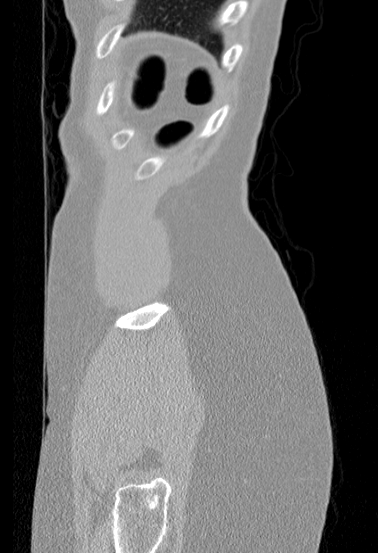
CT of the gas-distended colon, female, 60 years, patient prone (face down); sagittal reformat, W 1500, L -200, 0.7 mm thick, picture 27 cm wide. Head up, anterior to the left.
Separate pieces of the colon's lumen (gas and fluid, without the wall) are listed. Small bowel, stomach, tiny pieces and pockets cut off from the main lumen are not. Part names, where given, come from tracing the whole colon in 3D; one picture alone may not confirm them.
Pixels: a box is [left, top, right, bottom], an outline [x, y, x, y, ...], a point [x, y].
The plane lies 11 cm left of the midline. The open lumen of the colon shows in 3 places.
1. Left colic (splenic) flexure running into the transverse colon: [133, 57, 163, 107]; 1.6 cm wide; no fluid.
2. Descending colon: outline [176, 122, 186, 122, 191, 125, 191, 129, 182, 137, 175, 141, 169, 142, 168, 144, 164, 145, 161, 142, 159, 142, 157, 137, 163, 127]; 1.2 cm wide; filled with gas.
3. Descending colon: [186, 69, 210, 104]; 1.7 cm wide; filled with gas.